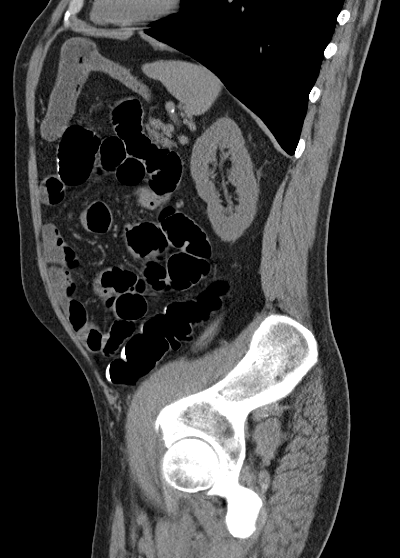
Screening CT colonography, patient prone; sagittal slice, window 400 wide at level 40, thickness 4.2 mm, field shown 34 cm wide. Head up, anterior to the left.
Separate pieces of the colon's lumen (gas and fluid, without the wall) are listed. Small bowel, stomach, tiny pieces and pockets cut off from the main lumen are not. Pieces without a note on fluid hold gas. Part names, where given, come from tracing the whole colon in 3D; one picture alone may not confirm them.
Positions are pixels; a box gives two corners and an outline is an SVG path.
The plane lies 7 cm left of the midline. 2 separate pieces of colon lumen.
1. Transverse colon: x1=59 y1=127 x2=98 y2=184; 2.8 cm wide.
2. Sigmoid colon near the descending colon: outline M210 294L216 299L215 304L187 320L189 328L183 337L174 333L171 335L178 344L176 348L163 333L161 336L167 348L150 368L131 381L112 380L111 364L117 360L125 364L129 361L126 347L135 337L145 333V327L150 322L160 315L165 316L171 306L200 304Z; 2.6 cm wide; gas-filled; some tagged residue lies along the wall.